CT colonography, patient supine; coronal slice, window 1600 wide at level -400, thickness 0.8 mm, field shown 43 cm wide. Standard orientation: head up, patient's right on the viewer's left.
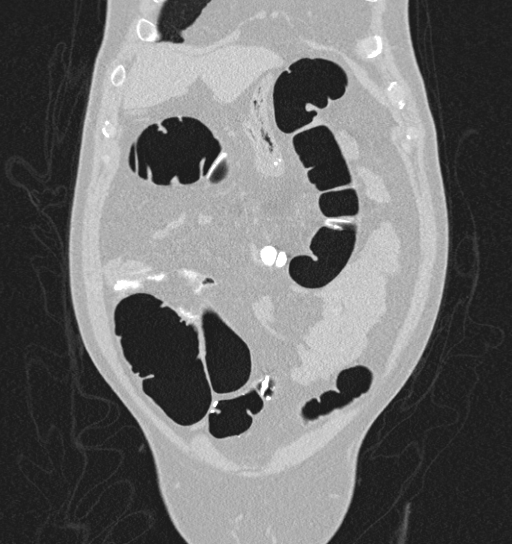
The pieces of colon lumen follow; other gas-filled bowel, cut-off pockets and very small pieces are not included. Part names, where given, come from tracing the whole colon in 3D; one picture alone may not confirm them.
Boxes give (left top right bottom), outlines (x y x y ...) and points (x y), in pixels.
The open lumen of the colon shows in 12 places.
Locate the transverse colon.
Transverse colon running into the right colic (hepatic) flexure, on the patient's right, (137 117 219 184), 3.7 cm wide, gas-filled; some tagged residue lies along the wall; near the midline, (212 166 223 180), 0.6 cm wide, gas, with bright residue at its wall; near the midline, (260 247 285 265), 1.3 cm wide, fluid-filled, almost no gas, tagged (2350 HU); on the patient's left, (273 59 346 132), 3.6 cm wide, gas only; on the patient's left, outline (345 216 355 217 354 241 349 257 339 272 321 286 309 287 297 283 289 271 291 260 306 256 317 261 319 259 310 247 312 239 322 227 338 230 327 224 327 219), 3.1 cm wide, 10% of it is fluid, near 190 HU, fluid at (326 216 355 230); on the patient's left, outline (319 126 327 128 333 136 349 175 349 182 346 184 319 189 310 181 308 175 314 166 305 166 295 149 294 136), 3.2 cm wide, no fluid; on the patient's left, (319 186 357 216), 2.1 cm wide, a trace of fluid.
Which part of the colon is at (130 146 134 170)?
Right colic (hepatic) flexure, 0.5 cm wide, gas only.
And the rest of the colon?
Cecum near the ascending colon, on the patient's right, outline (138 293 159 300 160 308 174 311 178 321 184 321 196 333 195 358 202 364 210 402 203 416 191 424 176 422 144 391 143 381 154 374 140 376 124 354 122 336 115 329 115 310 123 299), 5.3 cm wide, filled with gas.
Sigmoid colon, near the midline, (203 312 250 392), 3.6 cm wide, no fluid.
Sigmoid colon, near the midline, outline (254 390 262 401 262 405 254 413 249 408 245 408 245 412 251 418 251 422 244 431 221 437 217 437 210 432 209 414 219 414 221 412 221 409 216 407 219 401 232 400), 2.4 cm wide, gas, with bright residue at its wall.
Sigmoid colon near the descending colon, on the patient's left, outline (356 366 364 367 370 373 370 382 364 392 353 397 346 404 333 407 313 418 308 418 304 415 303 408 308 402 315 399 320 403 320 397 328 391 339 393 340 390 337 386 339 374 343 370), 2.3 cm wide, filled with gas.